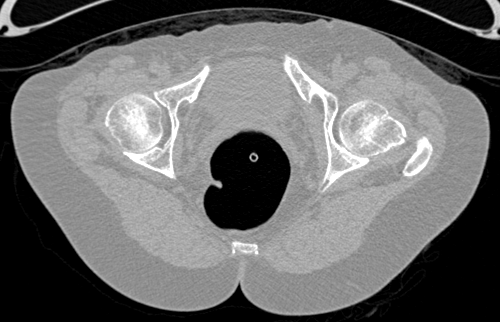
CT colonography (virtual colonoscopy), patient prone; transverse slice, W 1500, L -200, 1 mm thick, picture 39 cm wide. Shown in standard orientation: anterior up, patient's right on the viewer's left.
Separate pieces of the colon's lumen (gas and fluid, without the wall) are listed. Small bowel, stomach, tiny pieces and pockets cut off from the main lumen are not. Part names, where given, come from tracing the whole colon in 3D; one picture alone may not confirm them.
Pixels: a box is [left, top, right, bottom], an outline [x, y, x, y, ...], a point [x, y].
Height: about 14 cm below the iliac crests. One piece of colon lumen.
1. Rectum, across the midline: [204, 132, 289, 229]; 5.4 cm wide; filled with gas.